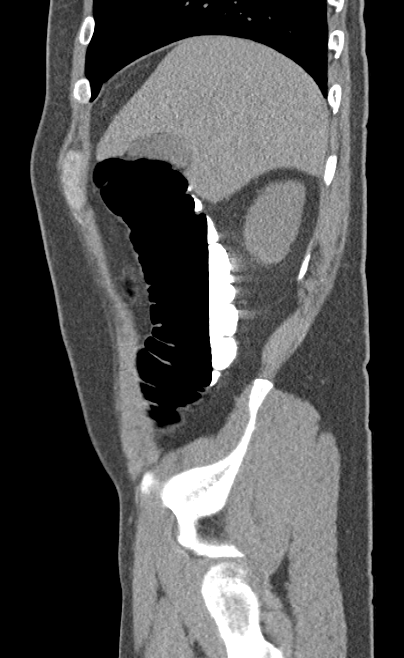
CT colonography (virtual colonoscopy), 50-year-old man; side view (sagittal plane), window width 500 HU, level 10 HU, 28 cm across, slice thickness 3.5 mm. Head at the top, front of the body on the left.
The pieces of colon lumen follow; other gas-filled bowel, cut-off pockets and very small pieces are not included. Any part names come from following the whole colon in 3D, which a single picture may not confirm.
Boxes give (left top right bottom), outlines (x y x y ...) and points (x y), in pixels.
Position: supine (face up), as the fluid layers on the back side.
The plane lies 9 cm right of the midline. Colon lumen: one piece.
1. Ascending colon near the hepatic flexure: outline (109 160 155 161 178 173 188 188 182 193 200 202 192 213 209 217 215 242 228 259 234 290 229 303 237 316 229 337 234 355 212 384 193 391 198 396 174 406 169 420 160 419 153 407 166 407 145 393 144 385 160 387 143 378 140 354 174 368 146 341 179 346 153 333 164 326 152 319 151 306 158 303 149 290 154 284 147 281 131 227 103 198 110 178 95 181 98 165); 5.3 cm wide; 20% of it is fluid, tagged (1220 HU), up to 23 mm deep, fluid at (190 197 201 211) and (205 217 237 384).